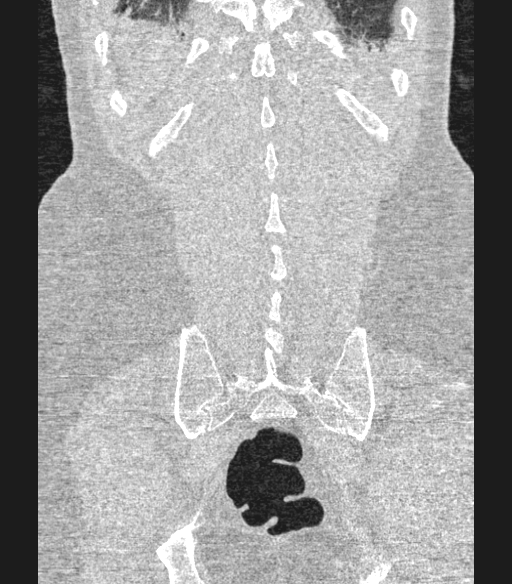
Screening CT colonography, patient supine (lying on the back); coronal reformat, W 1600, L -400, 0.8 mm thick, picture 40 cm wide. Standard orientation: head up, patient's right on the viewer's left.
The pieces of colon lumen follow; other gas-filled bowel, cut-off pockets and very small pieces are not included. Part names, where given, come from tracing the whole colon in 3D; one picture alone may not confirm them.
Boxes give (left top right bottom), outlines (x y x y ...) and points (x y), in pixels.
The open lumen of the colon shows in one place.
| Part | Side | Place | Width | Content |
| --- | --- | --- | --- | --- |
| colonic loop | across the midline | outline (269 428 277 434 293 436 301 448 298 460 281 457 271 462 297 469 303 489 285 495 282 500 287 503 314 499 322 509 316 525 271 534 268 529 277 524 277 515 271 515 260 525 250 525 242 513 250 508 248 503 237 506 228 494 228 469 239 447 252 441 259 430) | 3.9 cm | gas only |